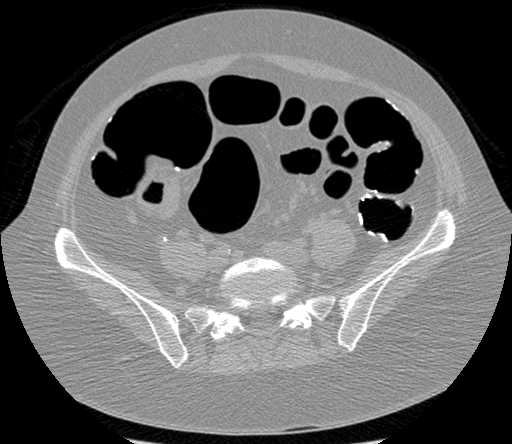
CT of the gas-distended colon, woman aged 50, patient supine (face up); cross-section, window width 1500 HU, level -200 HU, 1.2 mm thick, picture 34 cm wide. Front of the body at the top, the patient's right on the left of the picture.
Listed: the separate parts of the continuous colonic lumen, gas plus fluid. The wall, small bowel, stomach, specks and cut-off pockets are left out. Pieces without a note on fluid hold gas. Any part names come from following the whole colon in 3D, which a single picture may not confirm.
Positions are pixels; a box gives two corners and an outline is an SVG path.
The slice lies about 2 cm below the iliac crests. The open lumen of the colon shows in 5 places.
Cecum near the ascending colon, on the patient's right, at outline M181 81L195 85L201 92L211 123L210 140L201 158L189 167H181L167 157L149 153L131 192L114 196L102 190L93 177L92 162L101 152L117 160L116 152L104 141V133L119 108L150 87Z: 4.9 cm wide, gas-filled; some tagged residue lies along the wall. Sigmoid colon, near the midline, at x1=189 y1=138 x2=259 y2=232: 4.0 cm wide. Sigmoid colon, near the midline, at x1=209 y1=75 x2=279 y2=124: 3.2 cm wide. Sigmoid colon near the descending colon, on the patient's left, at outline M368 97L383 99L400 114L420 145V165L413 170L412 182L400 192H383L365 185L368 157L393 145L392 140L379 139L363 147L348 131L347 109Z: 3.0 cm wide, gas, with bright residue at its wall. Sigmoid-descending junction, on the patient's left, at x1=359 y1=197 x2=410 y2=239: 2.1 cm wide, gas, with bright residue at its wall.